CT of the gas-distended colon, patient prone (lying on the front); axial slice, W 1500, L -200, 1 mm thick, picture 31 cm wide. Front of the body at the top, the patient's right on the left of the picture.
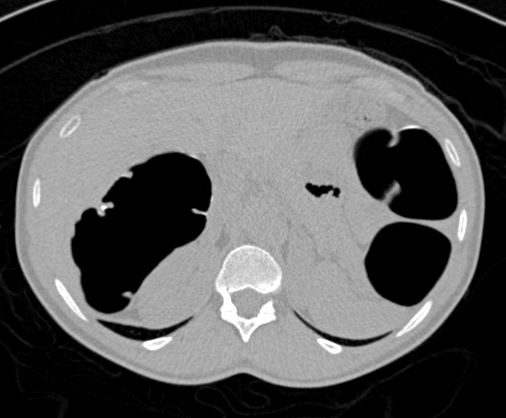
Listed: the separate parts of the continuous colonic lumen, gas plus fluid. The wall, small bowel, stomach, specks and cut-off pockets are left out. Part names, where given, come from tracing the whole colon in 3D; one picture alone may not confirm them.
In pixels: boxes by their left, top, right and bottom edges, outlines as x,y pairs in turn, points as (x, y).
The slice lies about 15 cm above the top of the iliac crests. Colon lumen: 3 pieces.
| Part | Side | Place | Width | Content |
| --- | --- | --- | --- | --- |
| colonic loop | on the patient's right | outline (169,153,197,160,209,179,207,208,190,209,204,216,203,228,193,239,163,257,134,292,123,291,120,295,128,302,121,309,98,310,86,299,82,272,73,256,76,224,89,209,104,217,106,210,115,205,103,198,120,178,130,179,133,167) | 4.8 cm | gas-filled; some tagged residue lies along the wall |
| colonic loop | on the patient's left | (l=356, t=129, r=456, b=219) | 3.4 cm | gas, with bright residue at its wall |
| colonic loop | on the patient's left | (l=365, t=223, r=450, b=305) | 4.6 cm | gas-filled, no fluid |